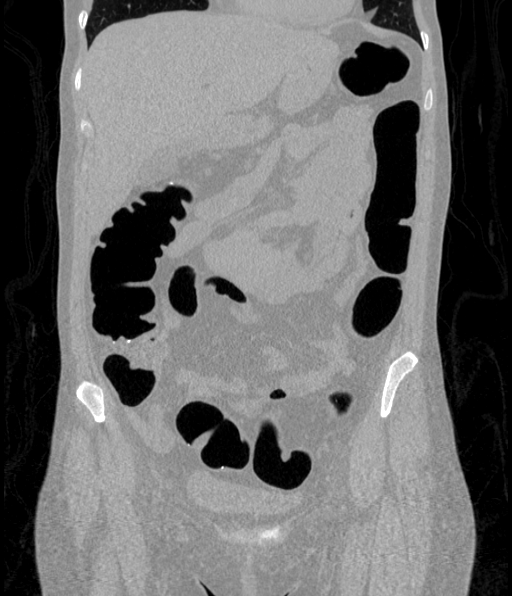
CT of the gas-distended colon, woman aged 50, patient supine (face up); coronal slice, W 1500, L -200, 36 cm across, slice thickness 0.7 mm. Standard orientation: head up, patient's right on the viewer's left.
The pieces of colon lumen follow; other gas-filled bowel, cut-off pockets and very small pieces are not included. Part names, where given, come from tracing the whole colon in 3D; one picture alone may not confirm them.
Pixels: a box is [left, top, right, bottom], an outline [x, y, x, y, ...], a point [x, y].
The open lumen of the colon shows in 8 places.
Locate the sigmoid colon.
On the patient's right, outline [198, 402, 216, 408, 223, 421, 234, 425, 241, 443, 245, 442, 247, 445, 247, 461, 240, 468, 224, 464, 211, 466, 202, 459, 203, 449, 218, 427, 217, 424, 201, 432, 190, 443, 178, 429, 177, 417, 182, 408], 2.4 cm wide, gas-filled, no fluid; near the midline, outline [267, 425, 273, 430, 282, 462, 289, 461, 294, 452, 303, 453, 308, 457, 309, 470, 294, 487, 284, 488, 269, 484, 268, 481, 260, 478, 254, 469, 257, 440], 2.0 cm wide, gas only; sigmoid colon near the descending colon, on the patient's left, [333, 396, 348, 410], 0.7 cm wide, gas-filled, no fluid.
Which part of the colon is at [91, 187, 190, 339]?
Stretch from the ascending colon to the cecum, 3.7 cm wide, no fluid.
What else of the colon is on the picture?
Transverse colon, on the patient's right, [169, 267, 196, 314], 1.8 cm wide, no fluid.
Left colic (splenic) flexure, on the patient's left, [340, 42, 408, 95], 2.8 cm wide, filled with gas.
Junction of the sigmoid and descending colon, on the patient's left, [353, 278, 401, 336], 2.8 cm wide, no fluid.
Descending colon, on the patient's left, [365, 101, 418, 273], 2.9 cm wide, no fluid.